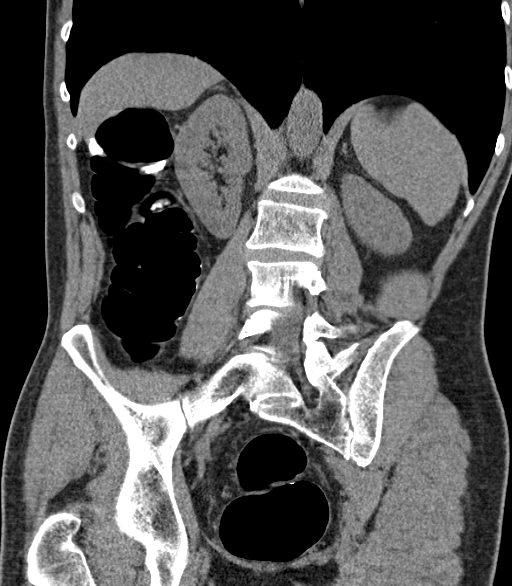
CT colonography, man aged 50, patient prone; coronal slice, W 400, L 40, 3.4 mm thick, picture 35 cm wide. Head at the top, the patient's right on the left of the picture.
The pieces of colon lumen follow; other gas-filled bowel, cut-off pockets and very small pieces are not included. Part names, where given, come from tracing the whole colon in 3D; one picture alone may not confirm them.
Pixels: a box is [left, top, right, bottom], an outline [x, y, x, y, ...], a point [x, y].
6 separate pieces of colon lumen.
Transverse colon running into the right colic (hepatic) flexure, on the patient's right, at outline [94, 159, 124, 168, 137, 178, 147, 181, 144, 190, 122, 208, 124, 209, 123, 219, 114, 232, 107, 231, 102, 224, 104, 219, 99, 215, 97, 205, 121, 206, 115, 201, 99, 199, 95, 196, 93, 182, 96, 175, 101, 178, 107, 177, 104, 173, 93, 169]: 2.3 cm wide, gas-filled, no fluid. Right colic (hepatic) flexure, on the patient's right, at [97, 110, 172, 160]: 3.2 cm wide, gas-filled; some tagged residue lies along the wall. Ascending colon, on the patient's right, at [104, 209, 199, 339]: 3.9 cm wide, no fluid. Ascending colon, on the patient's right, at [126, 344, 153, 355]: 0.8 cm wide, gas only. Rectum, near the midline, at [220, 482, 327, 559]: 4.5 cm wide, no fluid. Rectum near the sigmoid colon, near the midline, at [238, 435, 305, 484]: 3.1 cm wide, no fluid.